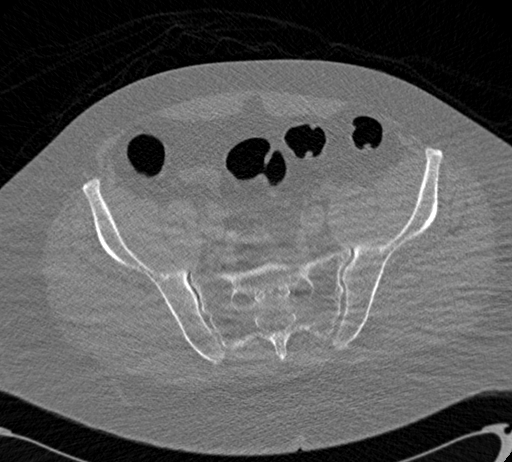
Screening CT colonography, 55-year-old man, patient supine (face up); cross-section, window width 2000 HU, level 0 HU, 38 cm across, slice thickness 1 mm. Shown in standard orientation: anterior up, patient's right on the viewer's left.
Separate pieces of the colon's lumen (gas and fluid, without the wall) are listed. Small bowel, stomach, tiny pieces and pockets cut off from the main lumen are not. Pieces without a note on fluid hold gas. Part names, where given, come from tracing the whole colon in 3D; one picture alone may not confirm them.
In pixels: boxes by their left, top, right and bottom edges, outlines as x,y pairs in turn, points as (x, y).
The slice lies about 7 cm below the top of the iliac crests. Colon lumen: 4 pieces.
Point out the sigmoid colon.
Sigmoid colon near the rectum, near the midline, outline (254,138,263,139,268,143,269,147,263,157,262,166,265,169,275,152,279,153,283,160,284,173,275,184,275,181,271,181,264,172,259,172,248,178,238,178,227,166,227,158,231,150,241,142), 2.6 cm wide; on the patient's left, (l=285, t=125, r=324, b=157), 1.9 cm wide; on the patient's left, (l=353, t=117, r=381, b=147), 1.8 cm wide.
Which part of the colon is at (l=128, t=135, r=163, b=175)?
Cecum, 2.5 cm wide.
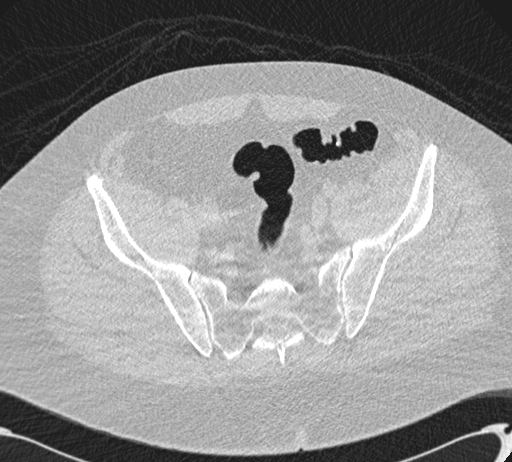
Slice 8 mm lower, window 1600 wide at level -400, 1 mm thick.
2 separate pieces of colon lumen.
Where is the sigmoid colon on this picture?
Sigmoid colon near the rectum, near the midline, outline (253,142,259,143,263,149,272,145,281,147,293,167,292,181,286,189,291,198,288,213,279,234,270,241,263,235,260,239,263,215,269,205,255,190,254,182,260,178,260,172,254,170,245,176,234,168,237,153), 2.5 cm wide; on the patient's left, outline (359,121,369,122,376,128,376,137,371,149,367,147,360,152,351,149,348,152,349,155,343,153,340,158,330,159,328,157,322,162,317,159,311,161,306,159,303,156,302,148,295,144,294,137,299,132,318,129,320,143,323,146,331,144,332,136,334,136,334,144,339,148,342,146,340,134,348,128,352,133,356,132,356,123), 1.6 cm wide.
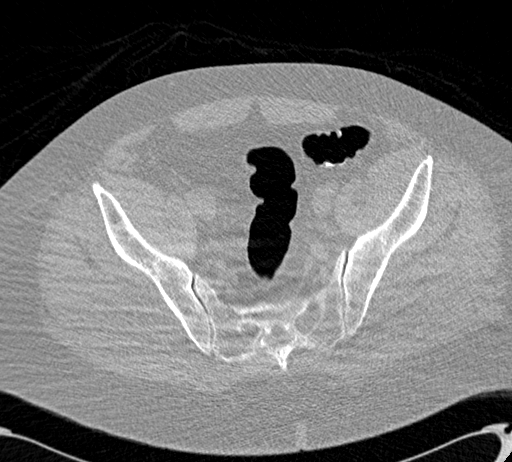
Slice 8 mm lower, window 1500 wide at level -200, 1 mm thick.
The open lumen of the colon shows in 2 places.
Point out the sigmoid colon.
On the patient's left, outline (352,126,360,127,368,132,366,143,356,149,352,156,347,155,342,161,332,162,325,159,316,163,304,150,303,142,308,136,315,135,319,137,323,134,329,137,334,132,336,137,340,138,343,134,341,129), 1.8 cm wide, gas, with bright residue at its wall.
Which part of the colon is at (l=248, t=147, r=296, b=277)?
Rectum near the sigmoid colon, 2.9 cm wide.